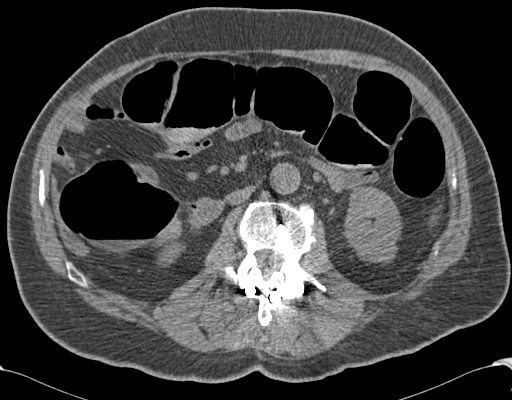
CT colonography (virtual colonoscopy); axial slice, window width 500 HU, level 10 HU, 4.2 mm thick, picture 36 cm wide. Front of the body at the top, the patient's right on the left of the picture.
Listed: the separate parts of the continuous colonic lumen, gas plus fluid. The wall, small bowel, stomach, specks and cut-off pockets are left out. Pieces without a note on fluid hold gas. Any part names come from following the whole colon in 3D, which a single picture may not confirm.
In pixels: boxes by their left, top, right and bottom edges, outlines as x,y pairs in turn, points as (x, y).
Position: supine, as the fluid layers on the back side.
Height: about 6 cm above the top of the iliac crests. The open lumen of the colon shows in 8 places.
1. Cecum, on the patient's right: (l=61, t=163, r=174, b=252); 5.1 cm wide; fluid fills about 10%, untagged (-20 HU), up to 11 mm deep, fluid at (l=95, t=237, r=150, b=252).
2. Transverse colon, on the patient's right: outline (162,64,171,64,173,67,163,70,165,75,159,117,150,121,134,119,124,107,123,98,127,86,136,77,158,68); 2.8 cm wide.
3. Transverse colon, on the patient's right: (l=166, t=60, r=232, b=148); 3.8 cm wide; fluid fills about 20%, not tagged, about 80 HU, up to 18 mm deep, fluid at (l=166, t=124, r=217, b=148).
4. Transverse colon, near the midline: (l=235, t=67, r=254, b=112); 1.3 cm wide.
5. Transverse colon, near the midline: (l=256, t=68, r=331, b=143); 4.1 cm wide.
6. Transverse colon, on the patient's left: outline (338,116,353,120,366,135,384,148,386,155,383,160,372,167,354,170,326,156,320,149,320,145); 2.9 cm wide; fluid fills about 10%, untagged (100 HU), up to 6 mm deep, fluid at (l=341, t=162, r=375, b=170).
7. Transverse colon, on the patient's left: (l=355, t=72, r=409, b=142); 3.6 cm wide.
8. Descending colon, on the patient's left: (l=394, t=120, r=443, b=194); 3.4 cm wide.